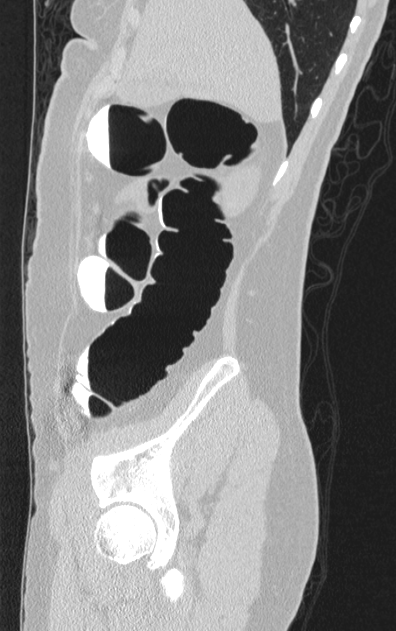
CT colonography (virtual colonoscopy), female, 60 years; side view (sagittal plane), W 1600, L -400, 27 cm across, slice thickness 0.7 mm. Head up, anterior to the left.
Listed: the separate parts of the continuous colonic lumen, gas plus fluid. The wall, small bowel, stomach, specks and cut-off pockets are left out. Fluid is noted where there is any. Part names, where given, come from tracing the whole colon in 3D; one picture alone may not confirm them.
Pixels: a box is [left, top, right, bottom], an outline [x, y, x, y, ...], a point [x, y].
Position: prone (face down), as the fluid layers on the front side.
The plane lies 7 cm right of the midline. The open lumen of the colon shows in 6 places.
Cecum-ascending junction at outline [74, 393, 89, 393, 93, 397, 102, 401, 109, 408, 109, 411, 108, 410, 104, 414, 99, 415, 93, 414, 92, 411, 86, 413, 85, 409, 75, 397]: 1.2 cm wide, fluid fills about 45%, tagged (890 HU), up to 12 mm deep, fluid at [74, 393, 91, 413]. Ascending colon near the cecum at outline [198, 176, 207, 177, 216, 185, 210, 198, 222, 218, 213, 219, 225, 225, 230, 237, 221, 240, 232, 246, 218, 298, 203, 326, 192, 330, 193, 340, 183, 346, 181, 356, 164, 367, 165, 375, 137, 397, 115, 405, 79, 384, 79, 359, 87, 346, 119, 318, 129, 316, 142, 301, 144, 289, 157, 282, 151, 271, 155, 260, 164, 253, 159, 236, 163, 231, 179, 231, 164, 222, 163, 197, 172, 190, 187, 194, 189, 190, 181, 182, 187, 178, 203, 182]: 4.8 cm wide, a little fluid, contrast-tagged, about 880 HU, up to 11 mm deep, fluid at [76, 346, 91, 387]. Transverse colon at [78, 266, 133, 310]: 2.8 cm wide, 60% of it is fluid, tagged (980 HU), up to 21 mm deep, fluid at [78, 266, 108, 310]. Transverse colon at outline [127, 216, 136, 219, 136, 221, 130, 219, 128, 222, 146, 234, 150, 245, 145, 274, 141, 279, 131, 277, 109, 257, 86, 258, 103, 257, 99, 251, 100, 239, 104, 234, 107, 236, 119, 220, 124, 220]: 2.7 cm wide, 10% of it is fluid, contrast-tagged, about 860 HU, fluid at [87, 234, 107, 259]. Transverse colon at [87, 105, 165, 175]: 4.0 cm wide, 25% of it is fluid, contrast-tagged, about 1220 HU, up to 17 mm deep, fluid at [87, 106, 111, 167]. Right colic (hepatic) flexure at [167, 99, 256, 167]: 4.1 cm wide.